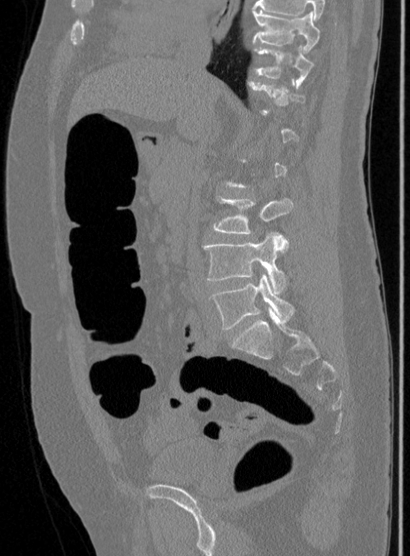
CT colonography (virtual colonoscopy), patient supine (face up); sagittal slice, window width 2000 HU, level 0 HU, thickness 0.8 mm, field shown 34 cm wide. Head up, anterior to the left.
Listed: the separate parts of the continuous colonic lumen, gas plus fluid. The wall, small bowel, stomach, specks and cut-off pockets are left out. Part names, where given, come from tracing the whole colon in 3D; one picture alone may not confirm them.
Positions are pixels; a box gives two corners and an outline is an SVG path.
The plane lies 2 cm right of the midline. 5 separate pieces of colon lumen.
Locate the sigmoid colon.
Sigmoid colon near the rectum, outline M199 356L207 360L214 357H223L227 361L236 359L266 372L268 377L295 392L309 408L311 420L290 422L259 404L239 400L227 392L219 394L205 386L186 391L180 382L182 369L190 359Z, 3.0 cm wide, gas only; x1=198 y1=398 x2=210 y2=410, 0.9 cm wide, gas-filled, no fluid.
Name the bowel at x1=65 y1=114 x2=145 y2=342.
Transverse colon running into the right colic (hepatic) flexure, 5.7 cm wide, no fluid.
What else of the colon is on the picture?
Transverse colon, x1=90 y1=355 x2=154 y2=417, 3.8 cm wide, gas only.
Rectum, x1=235 y1=442 x2=290 y2=491, 3.2 cm wide, gas only.